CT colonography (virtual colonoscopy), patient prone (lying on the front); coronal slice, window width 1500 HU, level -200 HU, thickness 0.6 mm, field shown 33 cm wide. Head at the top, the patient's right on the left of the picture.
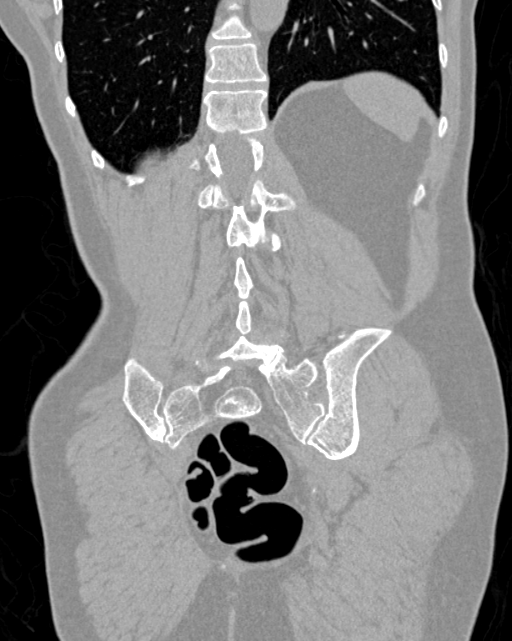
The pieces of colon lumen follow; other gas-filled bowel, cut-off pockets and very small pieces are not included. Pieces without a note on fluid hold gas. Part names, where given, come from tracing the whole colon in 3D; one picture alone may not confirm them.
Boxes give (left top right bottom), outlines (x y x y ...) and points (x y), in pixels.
One piece of colon lumen.
1. Rectum near the sigmoid colon, near the midline: outline (234 422 242 422 250 436 260 437 274 447 286 470 284 484 274 493 261 494 247 486 245 494 251 497 250 503 240 506 240 513 275 502 291 507 301 517 299 534 291 549 276 558 250 561 238 555 240 550 266 542 268 536 264 533 235 543 227 543 217 533 213 504 222 495 224 484 235 475 255 475 259 471 257 466 233 458 225 448 221 432); 2.4 cm wide.